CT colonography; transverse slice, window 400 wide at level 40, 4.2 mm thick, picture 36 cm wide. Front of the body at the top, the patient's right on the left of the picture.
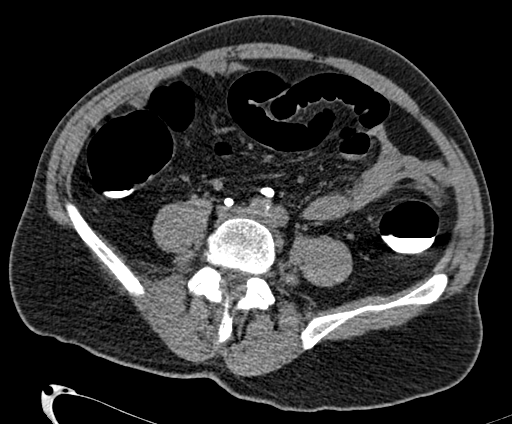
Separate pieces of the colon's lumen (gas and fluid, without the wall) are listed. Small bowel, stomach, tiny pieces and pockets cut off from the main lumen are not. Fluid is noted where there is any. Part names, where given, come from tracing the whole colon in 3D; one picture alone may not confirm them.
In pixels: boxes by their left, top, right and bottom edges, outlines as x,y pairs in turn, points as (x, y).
Position: supine (lying on the back), as the fluid layers on the back side.
The slice lies about 2 cm below the iliac crests. The open lumen of the colon shows in 3 places.
Ascending colon near the cecum, on the patient's right, at (l=89, t=112, r=171, b=197): 4.0 cm wide, fluid fills about 5%, tagged (1070 HU), up to 8 mm deep, fluid at (l=103, t=187, r=131, b=197). Cecum, on the patient's right, at (l=152, t=86, r=191, b=127): 2.2 cm wide. Sigmoid-descending junction, on the patient's left, at (l=392, t=203, r=435, b=252): 2.6 cm wide, about 35% fluid, tagged bright, near 1210 HU, up to 13 mm deep, fluid at (l=394, t=235, r=432, b=252).
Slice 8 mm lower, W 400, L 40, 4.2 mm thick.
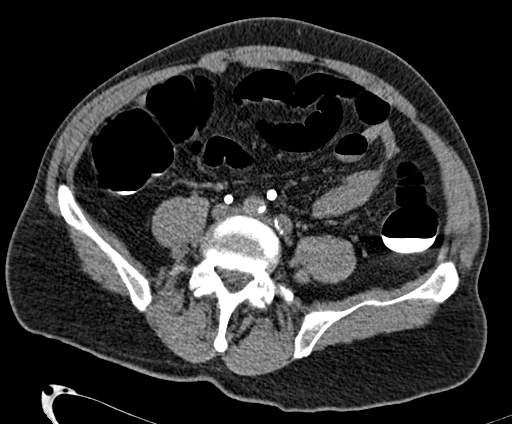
The open lumen of the colon shows in 5 places.
Ascending colon near the cecum, on the patient's right, at outline (137,110,164,136,172,155,161,170,147,169,144,181,134,192,123,194,102,175,93,149,95,145,99,148,104,144,102,131,111,123,116,127,119,115): 3.7 cm wide, a little fluid, tagged (540 HU), up to 3 mm deep, fluid at (l=117, t=190, r=132, b=194). Cecum, on the patient's right, at (l=148, t=77, r=195, b=139): 2.8 cm wide. Cecum, on the patient's right, at (l=199, t=83, r=208, b=122): 0.5 cm wide. Sigmoid-descending junction, on the patient's left, at (l=383, t=208, r=436, b=252): 3.0 cm wide, fluid fills about 35%, tagged (1210 HU), up to 13 mm deep, fluid at (l=383, t=235, r=432, b=252). Sigmoid-descending junction, on the patient's left, at (l=400, t=187, r=422, b=203): 1.1 cm wide.
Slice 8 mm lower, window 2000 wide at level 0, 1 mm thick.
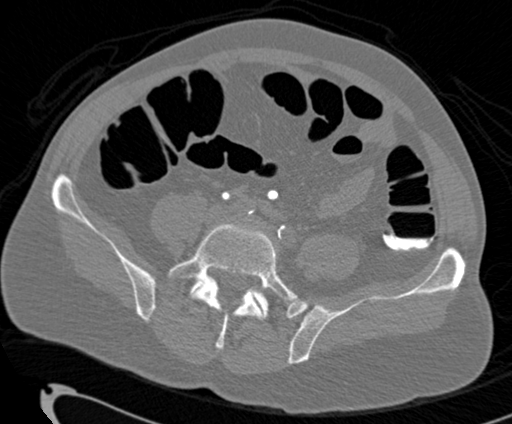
The open lumen of the colon shows in 5 places.
Ascending colon near the cecum, on the patient's right, at (l=100, t=106, r=166, b=187): 3.0 cm wide. Cecum, on the patient's right, at outline (198,70,208,72,219,83,221,110,211,133,198,136,189,131,184,146,178,150,147,97,153,89,180,77,180,81,185,83,186,100,190,102,190,74): 2.5 cm wide. Sigmoid-descending junction, on the patient's left, at (l=384, t=213, r=433, b=250): 2.4 cm wide, about 40% fluid, tagged bright, near 1110 HU, up to 11 mm deep, fluid at (l=384, t=235, r=431, b=250). Sigmoid-descending junction, on the patient's left, at outline (400,146,407,147,420,161,423,167,421,170,407,174,404,177,399,177,388,181,389,173,387,170,387,161,389,155,393,150): 1.9 cm wide. Sigmoid-descending junction, on the patient's left, at (l=390, t=175, r=429, b=204): 1.8 cm wide.